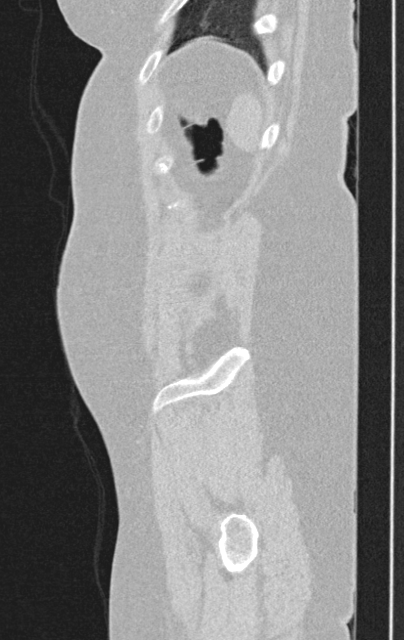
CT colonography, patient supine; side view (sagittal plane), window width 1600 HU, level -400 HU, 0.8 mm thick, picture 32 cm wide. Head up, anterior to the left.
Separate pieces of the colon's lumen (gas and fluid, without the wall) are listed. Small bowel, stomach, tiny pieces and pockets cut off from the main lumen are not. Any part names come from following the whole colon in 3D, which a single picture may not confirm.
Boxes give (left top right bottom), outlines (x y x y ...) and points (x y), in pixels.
The plane lies 12 cm left of the midline. One piece of colon lumen.
1. Descending colon near the splenic flexure: outline (211 119 217 122 221 130 221 140 219 142 221 152 214 158 215 166 207 171 203 171 199 168 198 164 205 159 195 158 194 143 187 132 188 133 188 130 192 129 193 125 203 128 206 127); 2.0 cm wide; gas-filled, no fluid.